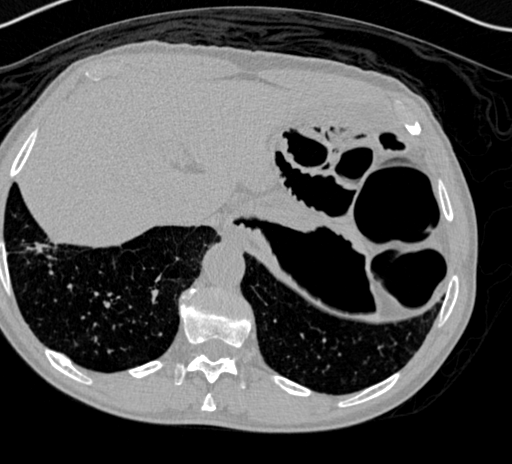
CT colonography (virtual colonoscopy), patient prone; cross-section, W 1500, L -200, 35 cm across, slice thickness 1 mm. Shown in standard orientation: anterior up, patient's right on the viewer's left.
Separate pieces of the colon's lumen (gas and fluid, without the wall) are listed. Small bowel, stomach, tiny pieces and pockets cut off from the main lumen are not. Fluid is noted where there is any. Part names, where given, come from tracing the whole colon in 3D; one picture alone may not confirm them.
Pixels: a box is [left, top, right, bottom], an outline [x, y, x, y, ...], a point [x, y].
Height: about 16 cm above the iliac crests. Colon lumen: 2 pieces.
Transverse colon near the left colic (splenic) flexure, on the patient's left, at [354, 167, 438, 242]: 4.9 cm wide. Descending colon, on the patient's left, at [371, 249, 445, 306]: 3.4 cm wide.